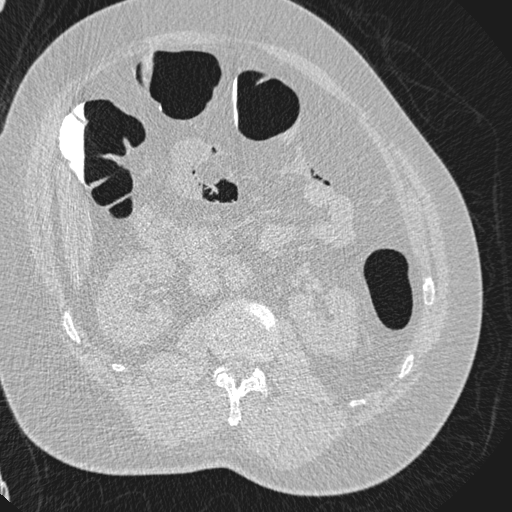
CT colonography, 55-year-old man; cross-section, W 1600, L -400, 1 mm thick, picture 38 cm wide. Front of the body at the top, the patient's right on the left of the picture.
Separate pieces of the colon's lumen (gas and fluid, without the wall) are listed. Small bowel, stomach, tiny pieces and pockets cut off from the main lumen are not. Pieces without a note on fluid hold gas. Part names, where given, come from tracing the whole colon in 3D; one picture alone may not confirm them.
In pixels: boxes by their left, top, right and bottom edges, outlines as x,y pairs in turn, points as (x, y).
Position: in right lateral decubitus (on the right side), as the fluid layers on the right side.
Level: about 9 cm above the top of the iliac crests. The open lumen of the colon shows in 5 places.
1. Ascending colon near the right colic (hepatic) flexure, on the patient's right: outline (92,100,108,100,140,122,145,134,136,146,124,136,123,155,110,152,99,155,128,170,132,181,129,192,105,205,97,203,91,192,109,177,87,184,60,148,63,121,71,114,83,125,89,120,84,108,83,118,74,110,84,101); 2.9 cm wide; 25% of it is fluid, contrast-tagged, about 1090 HU, up to 20 mm deep, fluid at (l=74, t=101, r=85, b=118) and (l=60, t=114, r=86, b=180).
2. Ascending colon, on the patient's right: (l=109, t=198, r=131, b=217); 1.2 cm wide.
3. Transverse colon near the right colic (hepatic) flexure, on the patient's right: (l=150, t=51, r=220, b=119); 4.5 cm wide.
4. Transverse colon, near the midline: (l=233, t=71, r=299, b=140); 4.0 cm wide; a little fluid, tagged (880 HU), up to 4 mm deep, fluid at (l=233, t=87, r=237, b=99).
5. Descending colon, on the patient's left: (l=364, t=249, r=412, b=329); 3.2 cm wide.
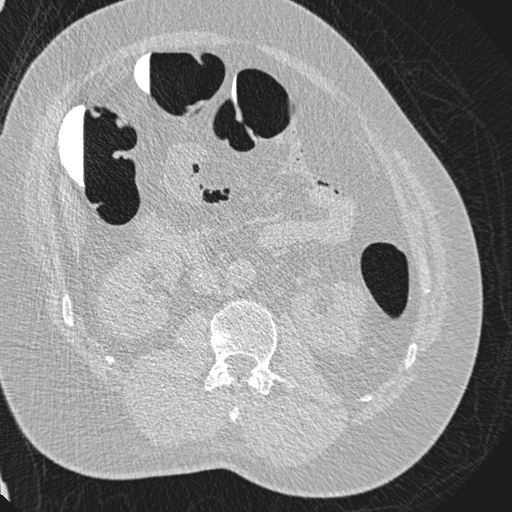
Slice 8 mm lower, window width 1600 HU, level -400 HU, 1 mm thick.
5 separate pieces of colon lumen.
1. Ascending colon, on the patient's right: (l=59, t=105, r=139, b=224); 4.0 cm wide; fluid fills about 25%, tagged (1040 HU), up to 19 mm deep, fluid at (l=59, t=105, r=84, b=185).
2. Colonic loop, on the patient's right: (l=135, t=54, r=149, b=91); 1.0 cm wide; fluid-filled, almost no gas, tagged (1330 HU).
3. Transverse colon near the right colic (hepatic) flexure, on the patient's right: (l=150, t=52, r=224, b=115); 4.0 cm wide.
4. Transverse colon, near the midline: outline (244,69,266,73,284,89,289,121,284,129,267,138,255,135,245,124,254,145,240,151,233,148,227,138,216,135,213,123,219,108,228,99,233,105,235,120,240,123,243,120,237,94,235,100,232,89,234,79); 3.6 cm wide; under 5% fluid, contrast-tagged, about 950 HU, up to 4 mm deep, fluid at (l=232, t=83, r=236, b=96).
5. Descending colon, on the patient's left: (l=361, t=243, r=408, b=318); 3.4 cm wide.
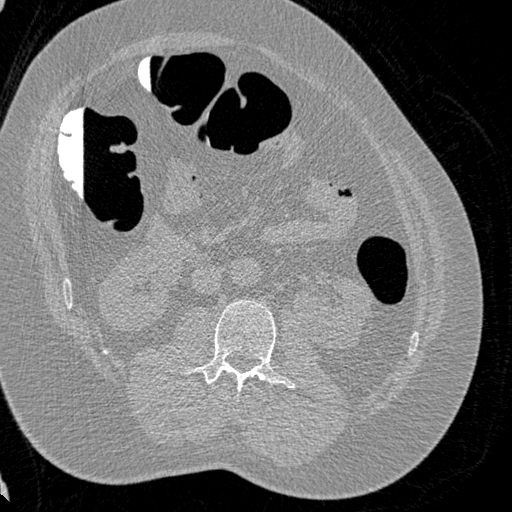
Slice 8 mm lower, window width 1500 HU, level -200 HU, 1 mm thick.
5 separate pieces of colon lumen.
1. Ascending colon, on the patient's right: (l=58, t=107, r=143, b=231); 3.9 cm wide; about 25% fluid, tagged (1000 HU), up to 20 mm deep, fluid at (l=58, t=109, r=84, b=198).
2. Colonic loop, on the patient's right: (l=138, t=58, r=149, b=89); 0.8 cm wide; filled with fluid, tagged (1400 HU).
3. Transverse colon, on the patient's right: (l=150, t=52, r=225, b=124); 4.0 cm wide.
4. Transverse colon, near the midline: outline (247,72,263,75,286,95,291,110,289,122,281,132,260,141,250,153,235,152,233,145,229,149,215,148,206,134,202,141,198,137,199,129,207,123,216,101,228,89,234,88,240,108,246,105,247,98,241,93,238,80); 3.4 cm wide.
5. Descending colon, on the patient's left: (l=357, t=236, r=407, b=303); 3.5 cm wide.